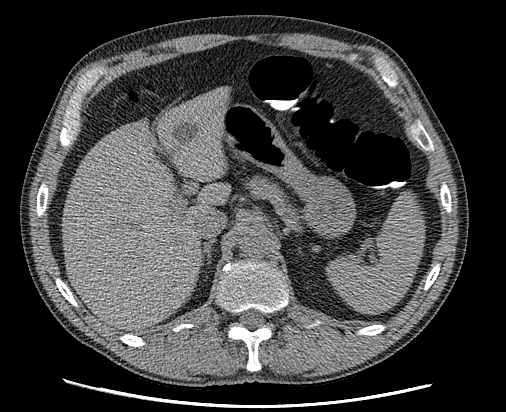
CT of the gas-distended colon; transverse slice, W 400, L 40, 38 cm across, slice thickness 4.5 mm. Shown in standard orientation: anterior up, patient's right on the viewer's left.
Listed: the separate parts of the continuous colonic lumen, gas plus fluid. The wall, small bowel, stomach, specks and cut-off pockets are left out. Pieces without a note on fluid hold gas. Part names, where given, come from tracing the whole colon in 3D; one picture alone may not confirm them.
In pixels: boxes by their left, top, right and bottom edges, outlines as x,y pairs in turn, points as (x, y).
Position: supine (face up), as the fluid layers on the posterior side.
The slice lies about 13 cm above the iliac crests. Colon lumen: 2 pieces.
1. Transverse colon, near the midline: (l=250, t=57, r=311, b=108); 3.4 cm wide; about 10% fluid, tagged bright, near 1000 HU, up to 9 mm deep, fluid at (l=265, t=97, r=296, b=108).
2. Splenic flexure running into the transverse colon, on the patient's left: outline (311,104,328,111,325,121,328,124,351,127,353,145,365,134,371,135,371,143,378,135,384,135,385,142,390,138,397,144,400,142,408,162,404,183,375,187,347,174,347,161,339,170,329,166,328,160,317,152,319,147,312,147,307,141,314,133,301,132,309,122,294,120,299,111); 3.3 cm wide; under 5% fluid, tagged (610 HU), up to 7 mm deep, fluid at (l=381, t=178, r=404, b=187).